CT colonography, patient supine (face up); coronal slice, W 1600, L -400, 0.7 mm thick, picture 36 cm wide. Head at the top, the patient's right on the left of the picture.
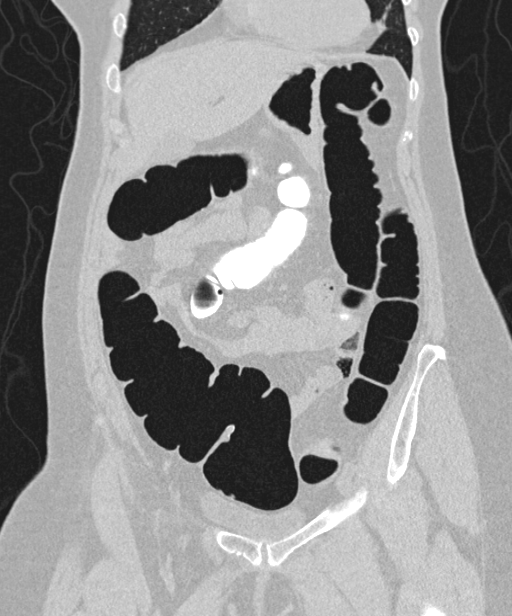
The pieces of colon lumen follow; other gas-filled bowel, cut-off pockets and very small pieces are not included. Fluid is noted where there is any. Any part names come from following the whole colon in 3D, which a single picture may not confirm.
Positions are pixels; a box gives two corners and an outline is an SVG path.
Colon lumen: 11 pieces.
1. Colonic loop, on the patient's right: outline M113 271L138 286L124 301L148 295L156 309L152 321L171 325L178 348L194 349L209 361L208 387L223 366L235 365L238 376L245 367L265 376L269 386L262 399L274 389L286 395L287 447L297 479L288 504L256 507L209 482L204 464L230 440L234 424L194 462L180 454L179 444L164 447L148 433V414L137 415L125 394L134 378L118 379L110 358L114 347L105 341L99 286Z; 5.2 cm wide.
2. Colonic loop, on the patient's right: outline M235 154L246 169L245 183L240 188H230L226 195L219 196L210 183L206 205L161 231H143L136 239H124L110 228V205L125 182H146V172L151 168H176L181 161L198 155Z; 3.8 cm wide.
3. Colonic loop, near the midline: outline M288 208L305 217L304 233L295 248L279 263L273 264L255 285L220 288L222 297L217 309L208 315H195L191 302L196 285L206 277H217L216 268L228 253L264 239L278 214Z; 2.8 cm wide; fluid-filled, almost no gas, contrast-tagged, about 1330 HU.
4. Colonic loop, near the midline: x1=278 y1=177 x2=308 y2=205; 1.9 cm wide; filled with fluid, tagged (1230 HU).
5. Colonic loop, on the patient's left: x1=300 y1=455 x2=336 y2=482; 1.9 cm wide.
6. Colonic loop, on the patient's left: x1=320 y1=63 x2=382 y2=288; 3.3 cm wide.
7. Colonic loop, on the patient's left: x1=343 y1=291 x2=362 y2=306; 1.1 cm wide.
8. Colonic loop, on the patient's left: x1=344 y1=378 x2=386 y2=422; 2.4 cm wide.
9. Colonic loop, on the patient's left: x1=359 y1=301 x2=417 y2=383; 3.1 cm wide.
10. Colonic loop, on the patient's left: x1=368 y1=99 x2=389 y2=123; 1.4 cm wide.
11. Colonic loop, on the patient's left: x1=377 y1=212 x2=418 y2=299; 2.4 cm wide.